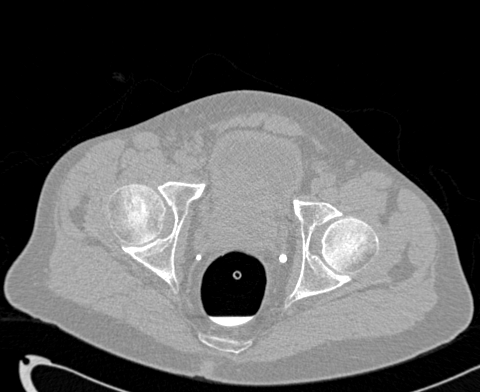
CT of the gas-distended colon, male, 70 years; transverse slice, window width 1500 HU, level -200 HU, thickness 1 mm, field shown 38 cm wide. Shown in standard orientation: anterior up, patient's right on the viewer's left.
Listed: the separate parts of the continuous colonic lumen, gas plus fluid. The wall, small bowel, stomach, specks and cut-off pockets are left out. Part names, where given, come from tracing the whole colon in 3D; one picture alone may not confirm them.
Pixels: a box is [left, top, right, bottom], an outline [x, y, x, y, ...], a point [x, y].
Position: supine, as the fluid layers on the back side.
Height: about 14 cm below the top of the iliac crests. The open lumen of the colon shows in one place.
Colon, near the midline, at [201, 252, 265, 325]: 4.8 cm wide, 10% of it is fluid, contrast-tagged, about 940 HU, up to 9 mm deep, fluid at [209, 315, 253, 325].